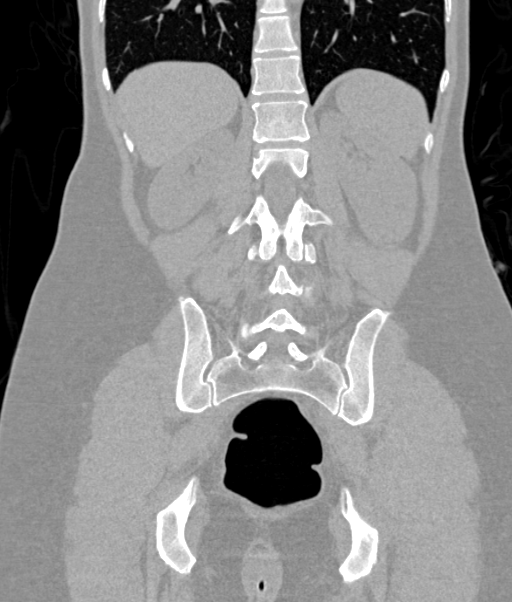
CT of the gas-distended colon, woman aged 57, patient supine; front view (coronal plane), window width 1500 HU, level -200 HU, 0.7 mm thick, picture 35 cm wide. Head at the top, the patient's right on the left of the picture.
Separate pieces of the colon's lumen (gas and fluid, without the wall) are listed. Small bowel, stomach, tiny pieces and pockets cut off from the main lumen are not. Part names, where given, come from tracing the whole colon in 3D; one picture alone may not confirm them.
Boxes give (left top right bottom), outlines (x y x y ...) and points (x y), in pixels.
Colon lumen: one piece.
1. Rectum near the sigmoid colon, across the midline: (224 399 321 506); 5.2 cm wide; filled with gas.